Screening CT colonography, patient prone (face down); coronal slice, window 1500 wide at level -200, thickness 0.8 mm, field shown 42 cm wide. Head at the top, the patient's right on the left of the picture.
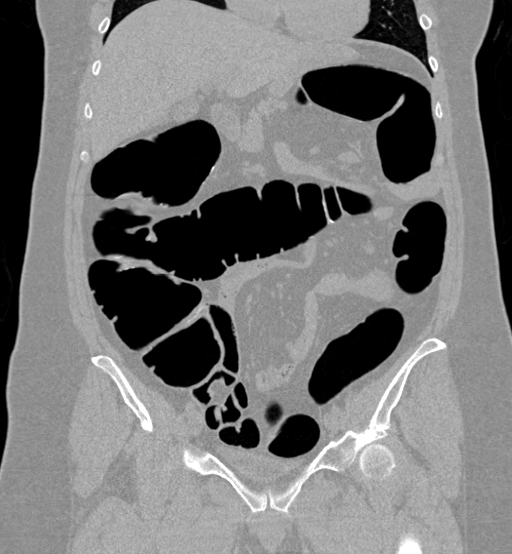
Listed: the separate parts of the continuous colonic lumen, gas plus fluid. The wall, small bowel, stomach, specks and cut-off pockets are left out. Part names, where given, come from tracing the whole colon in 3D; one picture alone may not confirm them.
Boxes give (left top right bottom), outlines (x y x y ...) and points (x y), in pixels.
The open lumen of the colon shows in 11 places.
1. Cecum-ascending junction, on the patient's right: outline (97 260 116 262 116 272 144 268 156 276 164 275 175 285 192 285 200 292 200 298 166 332 142 346 130 347 115 328 118 316 110 319 104 313 104 305 97 302 96 291 90 286 89 269); 5.2 cm wide; no fluid.
2. Transverse colon near the hepatic flexure, on the patient's right: outline (197 120 214 128 220 147 208 174 185 202 158 203 153 195 144 196 141 190 106 197 93 189 95 165 117 148 139 139 155 142 168 130); 5.2 cm wide; filled with gas.
3. Transverse colon, across the midline: outline (274 180 292 185 300 211 298 187 307 183 317 185 325 224 304 241 285 250 280 247 279 252 269 256 256 253 254 258 239 260 236 252 235 261 229 265 222 258 225 268 216 277 189 280 150 258 122 253 104 255 96 247 94 226 104 214 115 209 149 218 123 230 134 234 147 228 144 240 155 243 156 223 190 216 195 210 198 219 205 201 239 188 253 188 261 201 265 184); 5.1 cm wide; gas only.
4. Cecum, on the patient's right: outline (201 318 209 325 218 345 217 361 195 383 185 386 167 383 154 372 156 366 148 366 143 357 160 342); 4.3 cm wide; no fluid.
5. Sigmoid colon, near the midline: (268 407 279 419); 0.8 cm wide; gas only.
6. Sigmoid colon, on the patient's left: (269 415 319 456); 3.0 cm wide; filled with gas.
7. Descending colon running into the splenic flexure, on the patient's left: outline (348 65 393 72 427 91 435 137 427 171 396 182 383 170 377 130 403 104 404 93 381 115 366 120 310 98 302 83 304 75); 4.7 cm wide; gas-filled, no fluid.
8. Sigmoid colon near the descending colon, on the patient's left: outline (382 309 393 309 401 316 403 326 395 347 372 369 350 380 325 402 317 402 309 391 309 382 328 344 349 334 367 317); 3.6 cm wide; no fluid.
9. Transverse colon, on the patient's left: outline (330 187 332 187 333 189 336 203 340 212 340 215 334 219 330 217 324 192 325 189 328 189); 0.9 cm wide; gas-filled, no fluid.
10. Transverse colon, on the patient's left: outline (337 187 344 188 365 196 370 204 369 209 365 212 356 214 349 213 342 206); 1.7 cm wide; gas only.
11. Descending colon, on the patient's left: (393 202 445 292); 3.2 cm wide; no fluid.